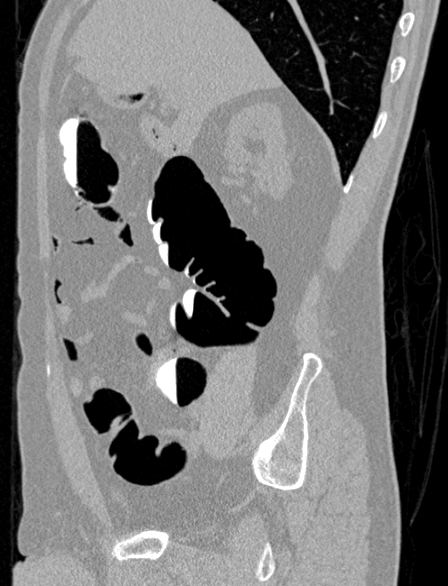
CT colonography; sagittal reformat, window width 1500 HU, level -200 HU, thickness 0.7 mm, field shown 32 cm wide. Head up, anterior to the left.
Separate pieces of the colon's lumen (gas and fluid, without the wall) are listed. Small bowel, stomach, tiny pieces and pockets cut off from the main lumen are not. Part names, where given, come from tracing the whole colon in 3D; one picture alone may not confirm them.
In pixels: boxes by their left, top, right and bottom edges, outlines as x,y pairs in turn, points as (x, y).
The fluid lies against the anterior wall of the bowel, so the patient is prone (face down).
The plane lies 7 cm right of the midline. Colon lumen: 5 pieces.
1. Loop of colon: outline (75,118,82,125,90,123,95,129,100,148,116,165,117,180,114,184,106,185,109,197,105,201,87,199,79,193,85,195,86,191,74,188,65,175,64,148,59,132,67,120); 3.3 cm wide; about 30% fluid, tagged bright, near 900 HU, up to 16 mm deep, fluid at (l=59, t=118, r=81, b=189).
2. Loop of colon: outline (103,388,119,393,129,405,130,413,128,417,123,420,124,416,129,413,117,414,110,421,107,430,99,432,89,420,84,404,91,402,95,393); 2.1 cm wide; gas-filled, no fluid.
3. Loop of colon: outline (132,420,137,429,138,440,147,436,157,439,154,448,157,458,165,447,178,443,185,456,184,463,177,472,152,484,134,483,116,472,114,464,117,454,111,455,110,447,119,432); 2.8 cm wide; no fluid.
4. Loop of colon: outline (178,156,189,158,198,168,222,204,229,227,244,232,244,239,260,248,262,267,275,282,271,317,263,326,251,321,244,323,257,332,246,343,201,346,181,335,177,324,171,321,171,309,178,304,184,309,183,296,189,290,204,295,226,318,231,316,220,301,226,296,206,290,216,283,214,280,203,285,196,282,204,269,200,267,190,274,194,256,180,271,164,262,154,236,155,225,148,220,147,209,155,198,155,184,165,164); 5.1 cm wide; 5% of it is fluid, tagged bright, near 1010 HU, fluid at (l=147, t=201, r=168, b=262), (l=183, t=290, r=196, b=314) and (l=171, t=306, r=176, b=325).
5. Loop of colon: (l=156, t=358, r=205, b=405); 3.1 cm wide; fluid fills about 40%, tagged (870 HU), up to 16 mm deep, fluid at (l=156, t=358, r=178, b=405).